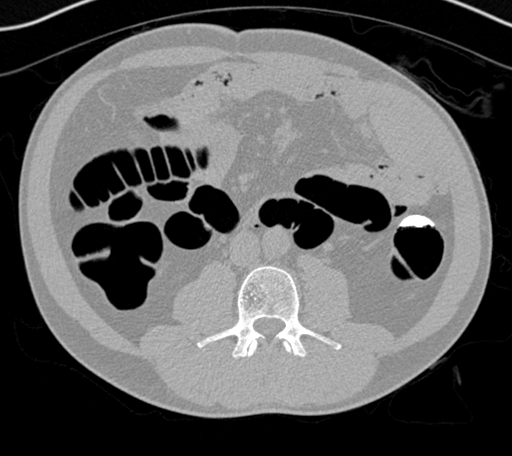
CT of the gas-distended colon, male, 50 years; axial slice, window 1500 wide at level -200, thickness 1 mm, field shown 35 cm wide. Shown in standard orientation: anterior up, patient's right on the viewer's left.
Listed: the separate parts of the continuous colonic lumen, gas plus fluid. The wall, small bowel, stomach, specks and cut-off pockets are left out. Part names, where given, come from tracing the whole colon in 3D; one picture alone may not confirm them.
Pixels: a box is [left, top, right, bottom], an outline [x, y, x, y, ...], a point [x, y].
The fluid lies against the anterior wall of the bowel, so the patient is prone.
The slice lies about 4 cm above the iliac crests. 8 separate pieces of colon lumen.
1. Transverse colon, on the patient's right: [70, 192, 81, 208]; 0.6 cm wide; filled with gas.
2. Cecum-ascending junction, on the patient's right: [72, 222, 161, 308]; 3.1 cm wide; gas-filled, no fluid.
3. Transverse colon, on the patient's right: outline [118, 151, 126, 151, 131, 156, 140, 182, 134, 185, 128, 184, 112, 161, 111, 165, 124, 187, 115, 193, 108, 189, 106, 200, 99, 199, 96, 205, 87, 204, 74, 186, 75, 178, 94, 159]; 2.3 cm wide; filled with gas.
4. Transverse colon, on the patient's right: outline [139, 149, 144, 150, 147, 154, 153, 174, 152, 180, 145, 180, 144, 178, 140, 164, 135, 155, 136, 150]; 0.8 cm wide; no fluid.
5. Transverse colon, on the patient's right: outline [157, 147, 159, 147, 162, 152, 168, 173, 167, 178, 161, 179, 157, 176, 151, 153, 151, 150]; 0.8 cm wide; gas-filled, no fluid.
6. Transverse colon, on the patient's right: outline [166, 147, 176, 148, 181, 152, 189, 171, 188, 176, 179, 176, 173, 174, 168, 154, 166, 151]; 1.1 cm wide; no fluid.
7. Descending colon, on the patient's left: [392, 258, 409, 278]; 0.7 cm wide; gas-filled, no fluid.
8. Descending colon, on the patient's left: [394, 215, 442, 278]; 2.9 cm wide; 15% of it is fluid, tagged bright, near 1070 HU, up to 10 mm deep, fluid at [400, 215, 433, 228].